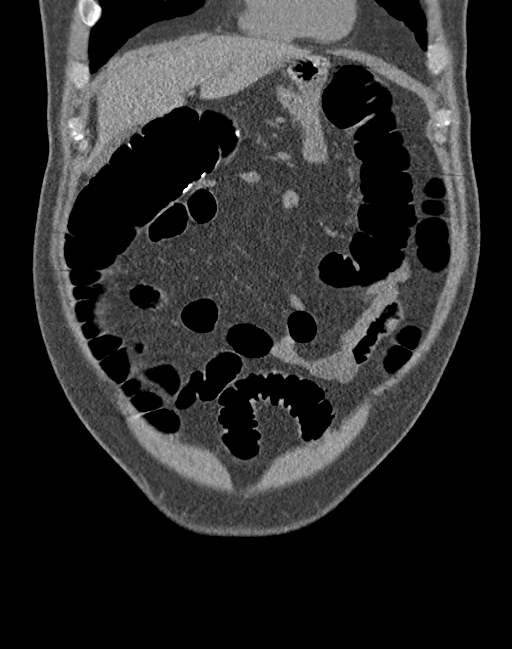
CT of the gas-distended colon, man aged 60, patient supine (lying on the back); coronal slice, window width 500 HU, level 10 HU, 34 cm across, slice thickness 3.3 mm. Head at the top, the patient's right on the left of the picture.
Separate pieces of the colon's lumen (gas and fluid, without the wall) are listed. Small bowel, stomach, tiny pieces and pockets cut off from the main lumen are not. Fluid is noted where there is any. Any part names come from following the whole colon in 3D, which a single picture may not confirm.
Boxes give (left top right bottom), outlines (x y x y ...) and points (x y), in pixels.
The open lumen of the colon shows in 13 places.
1. Colonic loop, on the patient's right: outline (182 108 195 112 199 123 208 114 220 117 234 136 231 146 224 152 220 135 210 170 206 168 198 178 192 178 177 196 143 223 126 220 132 236 122 251 98 247 112 255 111 262 101 268 70 266 67 236 80 240 69 229 80 194 102 169 112 166 111 160 119 148 134 151 133 136 144 139 147 135 143 129 148 124 156 119 166 124 166 115); 4.2 cm wide; gas, with bright residue at its wall.
2. Colonic loop, on the patient's right: (72 272 95 283); 0.8 cm wide.
3. Colonic loop, on the patient's right: (91 338 118 358); 1.1 cm wide.
4. Colonic loop, on the patient's right: outline (119 350 121 351 123 357 125 373 121 378 117 379 106 370 102 362); 1.3 cm wide.
5. Colonic loop, on the patient's right: (134 394 158 410); 1.0 cm wide.
6. Colonic loop, on the patient's right: outline (161 410 172 413 173 416 177 419 174 427 168 428 166 426 163 426 162 424 156 423 147 415 148 413); 1.0 cm wide.
7. Colonic loop, near the midline: outline (270 377 280 377 284 382 293 377 298 382 306 380 315 385 322 391 322 396 314 404 328 403 328 421 316 437 306 438 299 414 294 416 291 412 292 403 289 401 285 405 284 395 279 395 273 402 269 392 264 396 259 389 256 396 251 395 246 400 252 416 249 420 256 423 250 429 259 436 254 441 256 449 248 456 240 456 225 440 230 428 219 418 227 407 220 402 220 397 228 389 239 393 238 384 251 378 266 382); 1.8 cm wide.
8. Colonic loop, on the patient's left: outline (385 115 392 123 385 133 399 137 397 146 407 159 398 172 409 181 410 197 405 204 410 205 413 221 403 227 407 231 402 246 396 249 400 254 395 265 382 275 336 285 323 276 323 261 331 254 340 255 344 263 350 261 359 275 362 267 352 244 360 233 374 237 362 229 359 217 362 205 371 207 373 202 365 201 365 160 358 155 357 146 362 141 358 138 361 130 371 120); 2.6 cm wide.
9. Colonic loop, on the patient's left: (323 67 372 125); 2.6 cm wide.
10. Colonic loop, on the patient's left: (379 92 389 108); 0.6 cm wide.
11. Colonic loop, on the patient's left: (388 348 409 366); 1.0 cm wide.
12. Colonic loop, on the patient's left: (402 328 417 347); 1.0 cm wide.
13. Colonic loop, on the patient's left: (419 220 447 268); 1.7 cm wide.